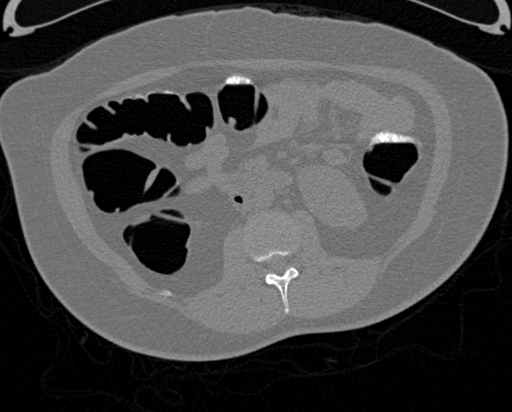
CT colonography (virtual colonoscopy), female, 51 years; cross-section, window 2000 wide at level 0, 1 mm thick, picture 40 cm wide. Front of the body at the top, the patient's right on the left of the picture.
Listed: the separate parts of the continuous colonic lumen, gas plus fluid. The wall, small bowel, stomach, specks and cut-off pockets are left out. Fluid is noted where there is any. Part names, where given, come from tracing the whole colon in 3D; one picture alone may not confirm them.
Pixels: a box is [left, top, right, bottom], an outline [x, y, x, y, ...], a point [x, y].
Patient prone (face down): fluid settles along the anterior wall.
Level: about 7 cm above the top of the iliac crests. Colon lumen: 6 pieces.
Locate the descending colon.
On the patient's left, [363, 132, 416, 182], 3.2 cm wide, 20% of it is fluid, tagged (780 HU), up to 12 mm deep, fluid at [372, 132, 415, 146]; on the patient's left, [370, 179, 389, 193], 0.7 cm wide.
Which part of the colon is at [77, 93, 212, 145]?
Transverse colon, 3.0 cm wide, gas-filled; some tagged residue lies along the wall.
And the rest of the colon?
Transverse colon running into the right colic (hepatic) flexure, on the patient's right, [83, 150, 175, 211], 4.3 cm wide.
Ascending colon near the right colic (hepatic) flexure, on the patient's right, [124, 216, 189, 273], 3.9 cm wide.
Transverse colon, on the patient's right, outline [233, 76, 250, 80, 253, 87, 254, 117, 261, 94, 266, 102, 266, 110, 262, 117, 257, 122, 253, 119, 247, 127, 242, 129, 236, 128, 237, 120, 235, 117, 229, 115, 227, 121, 224, 120, 219, 104, 219, 93, 224, 88, 226, 80], 2.6 cm wide, fluid fills about 15%, contrast-tagged, about 770 HU, up to 9 mm deep, fluid at [224, 76, 251, 86].